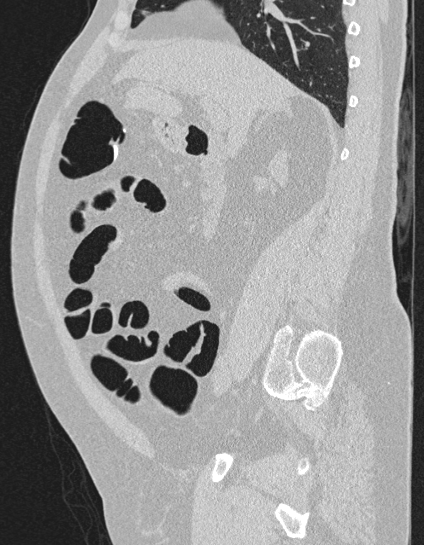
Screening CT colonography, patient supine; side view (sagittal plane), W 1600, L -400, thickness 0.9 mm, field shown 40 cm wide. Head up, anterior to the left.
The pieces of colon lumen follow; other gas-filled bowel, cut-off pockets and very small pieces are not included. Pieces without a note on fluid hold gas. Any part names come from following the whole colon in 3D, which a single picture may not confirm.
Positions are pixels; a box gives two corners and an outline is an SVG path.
The plane lies 5 cm right of the midline. Colon lumen: 3 pieces.
1. Transverse colon: outline M90 101L107 107L121 125L124 135L120 142V135L115 140L111 136L107 142L112 148L109 164L87 175L66 176L60 169V161L62 159L69 165L71 163L62 149L69 130L76 124L75 120L81 118L78 116L81 107Z; 4.0 cm wide; gas-filled; some tagged residue lies along the wall.
2. Sigmoid colon: outline M97 356L108 358L124 368L126 375L123 381L131 380L129 388L131 389L135 386L137 388L138 397L136 401L132 402L131 400L126 399L125 393L119 396L117 394L118 388L111 390L98 379L91 367L93 358Z; 2.3 cm wide.
3. Cecum: x1=150 y1=366 x2=196 y2=413; 3.5 cm wide.